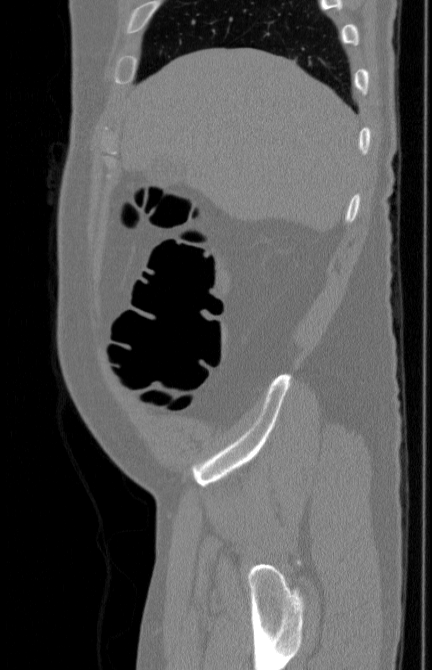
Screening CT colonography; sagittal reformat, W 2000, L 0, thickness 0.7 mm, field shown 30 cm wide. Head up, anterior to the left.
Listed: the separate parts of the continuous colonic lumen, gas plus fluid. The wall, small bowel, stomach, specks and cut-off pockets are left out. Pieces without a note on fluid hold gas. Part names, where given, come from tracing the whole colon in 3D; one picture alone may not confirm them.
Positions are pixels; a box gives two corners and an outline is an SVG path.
The fluid lies against the back wall of the bowel, so the patient is supine (face up).
The plane lies 10 cm right of the midline. 5 separate pieces of colon lumen.
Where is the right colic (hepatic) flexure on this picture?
x1=123 y1=205 x2=137 y2=226, 0.9 cm wide; x1=146 y1=188 x2=189 y2=227, 2.0 cm wide; right colic (hepatic) flexure running into the ascending colon, x1=182 y1=232 x2=202 y2=241, 0.6 cm wide.
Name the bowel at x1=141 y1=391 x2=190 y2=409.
Cecum, 0.9 cm wide.
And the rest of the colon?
Stretch from the ascending colon to the cecum, x1=108 y1=239 x2=230 y2=390, 4.5 cm wide, fluid fills about 5%, untagged (0 HU), up to 16 mm deep, fluid at x1=208 y1=255 x2=230 y2=298 and x1=219 y1=322 x2=227 y2=361.